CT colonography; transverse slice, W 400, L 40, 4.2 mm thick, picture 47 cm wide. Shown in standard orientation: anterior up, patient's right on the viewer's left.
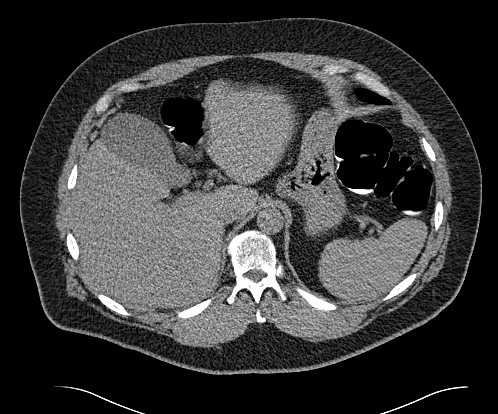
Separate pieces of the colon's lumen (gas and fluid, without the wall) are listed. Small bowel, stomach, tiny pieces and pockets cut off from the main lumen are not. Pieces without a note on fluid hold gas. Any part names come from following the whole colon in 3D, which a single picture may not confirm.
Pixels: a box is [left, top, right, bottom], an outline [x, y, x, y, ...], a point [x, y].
The fluid lies against the back wall of the bowel, so the patient is supine (lying on the back).
Level: about 17 cm above the top of the iliac crests. 3 separate pieces of colon lumen.
Colonic loop, on the patient's right, at [163, 101, 198, 141]: 2.5 cm wide. Colonic loop, on the patient's left, at outline [350, 121, 381, 127, 390, 137, 388, 150, 362, 150, 358, 161, 387, 156, 381, 166, 383, 170, 392, 155, 397, 156, 397, 163, 404, 158, 411, 161, 388, 193, 375, 191, 378, 179, 374, 181, 371, 191, 359, 193, 351, 190, 338, 176, 341, 164, 347, 161, 336, 154, 336, 137, 340, 128]: 3.0 cm wide, under 5% fluid, tagged bright, near 700 HU, up to 6 mm deep, fluid at [351, 188, 371, 193]. Colonic loop, on the patient's left, at outline [418, 166, 430, 177, 428, 195, 421, 207, 418, 208, 420, 211, 418, 213, 407, 213, 404, 211, 403, 207, 399, 207, 395, 204, 393, 195, 397, 188, 405, 182, 410, 173, 414, 172]: 2.7 cm wide, fluid fills about 5%, tagged bright, near 240 HU, up to 6 mm deep, fluid at [404, 208, 420, 213].